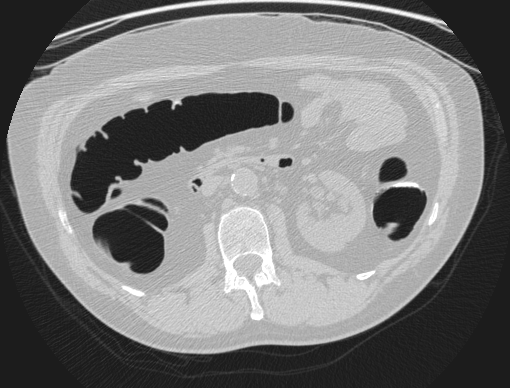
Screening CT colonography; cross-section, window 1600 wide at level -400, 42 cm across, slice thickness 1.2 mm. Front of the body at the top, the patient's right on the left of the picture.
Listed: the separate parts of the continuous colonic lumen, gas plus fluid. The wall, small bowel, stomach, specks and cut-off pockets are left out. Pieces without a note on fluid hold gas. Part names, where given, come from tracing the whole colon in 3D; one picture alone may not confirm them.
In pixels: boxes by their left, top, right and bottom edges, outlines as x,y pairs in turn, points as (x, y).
Patient prone: fluid settles along the front wall.
The slice lies about 8 cm above the top of the iliac crests. 5 separate pieces of colon lumen.
1. Transverse colon, on the patient's right: outline (238,93,275,97,277,121,226,133,191,150,180,145,177,152,158,160,148,157,143,162,134,158,132,162,140,167,140,173,130,179,115,175,117,181,109,183,104,201,97,208,89,212,76,204,73,196,80,200,82,196,72,189,71,180,78,153,87,150,86,143,96,132,106,140,109,138,102,129,109,121,117,117,123,120,132,110,147,113,149,106,161,101,169,100,174,110,186,97); 3.9 cm wide.
2. Ascending colon, on the patient's right: (l=93, t=205, r=167, b=272); 3.6 cm wide.
3. Transverse colon, on the patient's left: (l=282, t=103, r=292, b=121); 0.9 cm wide.
4. Descending colon, on the patient's left: outline (401,182,417,184,419,191,424,193,425,203,408,233,403,237,392,239,389,236,396,231,400,223,387,221,383,226,379,226,374,219,373,210,377,199,393,188,395,184); 3.2 cm wide; fluid fills about 5%, tagged (580 HU), up to 6 mm deep, fluid at (l=394, t=182, r=418, b=188).
5. Descending colon, on the patient's left: (l=380, t=158, r=406, b=180); 1.7 cm wide.